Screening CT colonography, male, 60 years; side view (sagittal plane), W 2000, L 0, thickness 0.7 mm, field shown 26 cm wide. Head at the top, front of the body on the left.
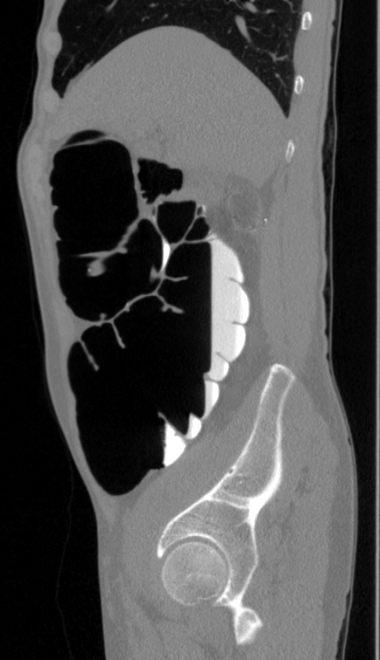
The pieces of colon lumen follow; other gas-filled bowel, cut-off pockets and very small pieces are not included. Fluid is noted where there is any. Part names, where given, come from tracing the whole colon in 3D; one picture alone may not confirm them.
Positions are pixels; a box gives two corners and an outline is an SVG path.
The fluid lies against the posterior wall of the bowel, so the patient is supine (lying on the back).
The plane lies 6 cm right of the midline. The open lumen of the colon shows in 4 places.
Transverse colon near the right colic (hepatic) flexure at outline M107 140L122 145L128 153L137 214L115 246L76 256L92 257L86 263L89 277L103 274L104 262L110 256L128 252L126 245L142 220L149 222L169 252L164 266L157 269L153 263L149 269L148 280H158L150 292L127 300L110 317L106 318L101 311L98 320H89L75 314L61 287L57 243L62 239L55 226L59 206L53 204L51 176L59 151Z: 5.4 cm wide, under 5% fluid, tagged (1120 HU), up to 6 mm deep, fluid at x1=161 y1=241 x2=169 y2=265. Transverse colon at x1=68 y1=131 x2=100 y2=143: 0.5 cm wide. Stretch from the ascending colon to the cecum at outline M200 218L204 234L211 232L212 240L232 249L243 271L249 300L244 347L222 374L209 414L188 413L201 420L198 432L183 431L157 411L171 427L167 433L164 425L159 428V445L169 435L178 438L183 444L178 458L147 469L126 492L110 493L93 474L82 445L70 353L79 343L97 371L84 332L109 323L124 349L114 321L142 298L155 296L161 311L184 313L159 289L165 280L189 278L168 275L166 269L179 246L208 242L186 238Z: 6.8 cm wide, about 20% fluid, tagged (710 HU), up to 34 mm deep, fluid at x1=201 y1=232 x2=249 y2=417, x1=186 y1=415 x2=201 y2=432 and x1=161 y1=435 x2=183 y2=466. Right colic (hepatic) flexure at x1=158 y1=201 x2=194 y2=241: 2.1 cm wide.